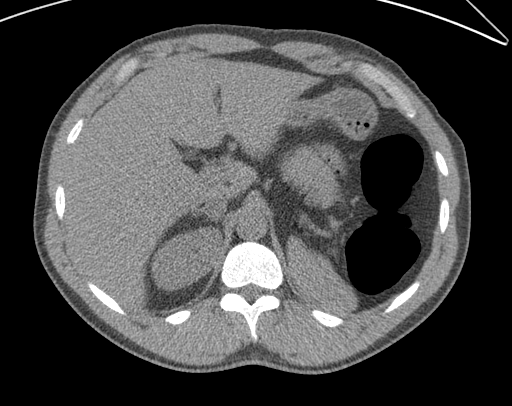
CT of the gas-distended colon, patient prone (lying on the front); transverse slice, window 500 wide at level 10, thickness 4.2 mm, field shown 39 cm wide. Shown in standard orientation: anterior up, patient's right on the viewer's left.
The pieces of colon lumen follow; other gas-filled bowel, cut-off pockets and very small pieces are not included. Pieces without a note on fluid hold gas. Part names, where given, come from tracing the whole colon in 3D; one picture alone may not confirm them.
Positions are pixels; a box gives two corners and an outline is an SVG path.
The slice lies about 17 cm above the top of the iliac crests. Colon lumen: 2 pieces.
1. Descending colon near the left colic (splenic) flexure, on the patient's left: x1=346 y1=214 x2=419 y2=292; 4.6 cm wide.
2. Transverse colon near the left colic (splenic) flexure, on the patient's left: x1=362 y1=137 x2=421 y2=208; 3.7 cm wide.